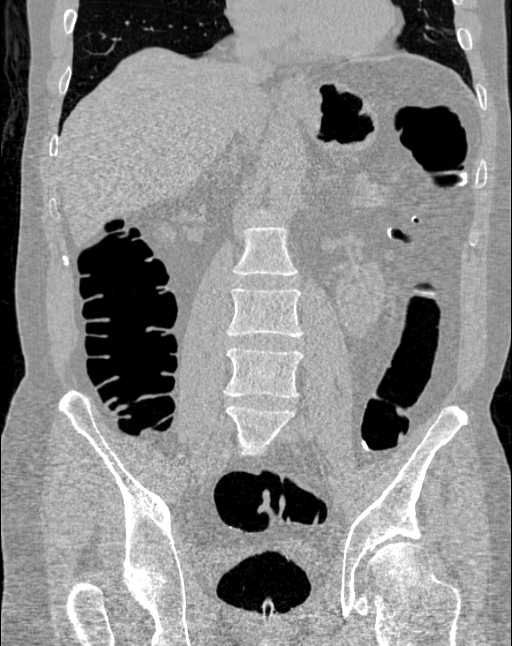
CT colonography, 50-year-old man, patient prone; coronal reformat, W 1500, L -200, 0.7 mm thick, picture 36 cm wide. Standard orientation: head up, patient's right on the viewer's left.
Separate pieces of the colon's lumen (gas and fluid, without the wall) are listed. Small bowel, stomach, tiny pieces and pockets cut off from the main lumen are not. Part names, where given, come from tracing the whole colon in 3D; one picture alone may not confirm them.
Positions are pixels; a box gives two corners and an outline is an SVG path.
Colon lumen: 7 pieces.
Colonic loop, on the patient's right, at x1=78 y1=228 x2=176 y2=434: 3.8 cm wide, filled with gas. Colonic loop, on the patient's right, at x1=105 y1=220 x2=123 y2=231: 0.7 cm wide, gas only. Colonic loop, across the midline, at outline M232 472L253 475L269 472L278 476L282 485L287 479L324 503L325 517L319 523L318 510L311 523L291 520L288 515L284 519V494L279 495L276 512L271 507V493L266 487L261 491L262 501L256 509L258 514H267L266 527L248 531L229 525L221 518L214 495L217 483Z: 3.1 cm wide, gas-filled, no fluid. Rectum, near the midline, at x1=217 y1=551 x2=310 y2=613: 3.0 cm wide, gas-filled; some tagged residue lies along the wall. Colonic loop, on the patient's left, at outline M414 296L433 300L439 311L429 377L412 404L404 407L391 404L396 414L408 421L406 432L399 431L392 447L372 449L362 436L364 415L369 400L384 399L377 390L401 344L407 310Z: 2.7 cm wide, gas-filled; some tagged residue lies along the wall. Colonic loop, on the patient's left, at x1=396 y1=106 x2=466 y2=171: 3.8 cm wide, no fluid. Colonic loop, on the patient's left, at x1=435 y1=175 x2=456 y2=185: 0.7 cm wide, filled with gas.